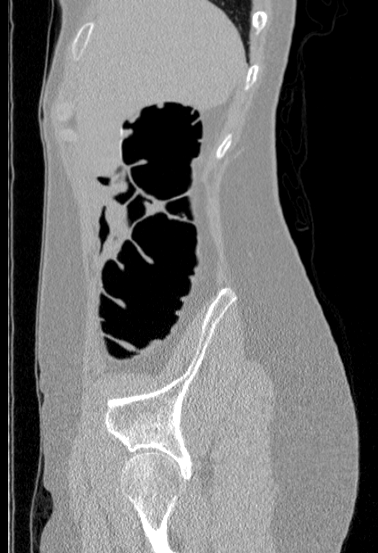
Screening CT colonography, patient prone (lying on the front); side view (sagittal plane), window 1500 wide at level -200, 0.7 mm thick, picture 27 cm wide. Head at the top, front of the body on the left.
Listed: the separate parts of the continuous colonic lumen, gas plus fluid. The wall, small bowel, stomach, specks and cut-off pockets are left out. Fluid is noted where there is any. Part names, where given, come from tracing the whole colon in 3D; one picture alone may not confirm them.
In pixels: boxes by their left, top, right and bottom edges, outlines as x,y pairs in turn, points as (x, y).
The plane lies 10 cm right of the midline. Colon lumen: 4 pieces.
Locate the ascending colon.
Ascending colon near the cecum, (l=99, t=213, r=196, b=348), 3.9 cm wide; right colic (hepatic) flexure running into the ascending colon, (l=122, t=102, r=201, b=199), 4.0 cm wide, gas, with bright residue at its wall; outline (183,197,187,198,188,208,192,219,189,219,184,212,178,212,174,214,170,213,166,208,166,205,170,201,180,199), 1.0 cm wide.
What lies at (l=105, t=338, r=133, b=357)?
Cecum near the ascending colon, 0.8 cm wide.